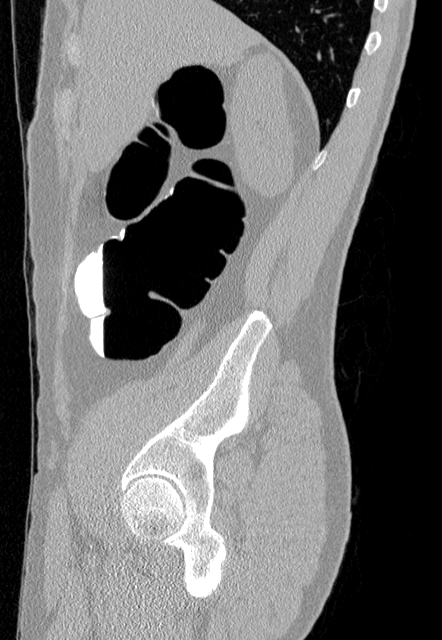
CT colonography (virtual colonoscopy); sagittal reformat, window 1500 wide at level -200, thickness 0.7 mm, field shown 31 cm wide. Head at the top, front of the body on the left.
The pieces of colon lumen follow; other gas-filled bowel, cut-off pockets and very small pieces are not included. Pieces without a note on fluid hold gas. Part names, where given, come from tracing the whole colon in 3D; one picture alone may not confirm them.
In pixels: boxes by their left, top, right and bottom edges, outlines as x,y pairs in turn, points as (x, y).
Position: prone (face down), as the fluid layers on the anterior side.
The plane lies 8 cm right of the midline. 4 separate pieces of colon lumen.
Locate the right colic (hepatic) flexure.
(l=158, t=66, r=225, b=148), 4.3 cm wide.
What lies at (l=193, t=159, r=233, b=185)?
Ascending colon, 1.4 cm wide.
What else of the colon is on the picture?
Stretch from the ascending colon to the cecum, outline (187,177,237,194,244,210,238,242,231,252,218,250,225,264,213,279,203,278,209,286,195,305,183,308,156,291,147,292,150,299,174,308,181,319,174,337,156,353,143,358,101,356,91,342,91,321,81,308,75,289,78,268,101,245,110,240,121,242,122,230,146,217,173,194,170,191,178,181), 5.9 cm wide, 10% of it is fluid, contrast-tagged, about 1750 HU, up to 22 mm deep, fluid at (l=120, t=229, r=126, b=237) and (l=75, t=245, r=106, b=356).
Transverse colon, outline (147,127,170,147,166,175,154,198,138,215,117,218,110,212,106,201,111,172,127,146,132,143,148,146,138,137), 3.5 cm wide.